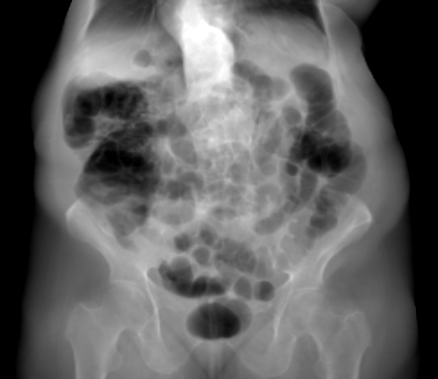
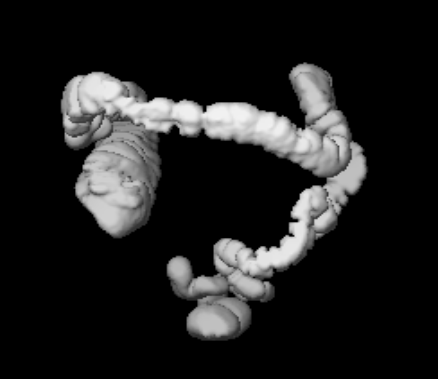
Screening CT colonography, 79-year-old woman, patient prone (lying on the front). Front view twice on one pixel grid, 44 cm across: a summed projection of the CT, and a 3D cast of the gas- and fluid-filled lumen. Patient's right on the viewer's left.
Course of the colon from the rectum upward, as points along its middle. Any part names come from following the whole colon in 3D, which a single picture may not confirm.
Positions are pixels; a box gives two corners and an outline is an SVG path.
Rectum: (x=208, y=330) -> (x=235, y=314) -> (x=214, y=292) -> (x=202, y=287).
Rectosigmoid region: (x=202, y=287) -> (x=179, y=272) -> (x=189, y=288).
Sigmoid colon: (x=189, y=288) -> (x=219, y=286) -> (x=243, y=289) -> (x=266, y=292) -> (x=241, y=281) -> (x=223, y=250) -> (x=245, y=262) -> (x=276, y=261) -> (x=302, y=236) -> (x=312, y=202) -> (x=319, y=204).
Sigmoid-descending junction: (x=319, y=204) -> (x=322, y=225) -> (x=332, y=196) -> (x=344, y=180).
Descending colon: (x=344, y=180) -> (x=342, y=156) -> (x=317, y=146) -> (x=322, y=108) -> (x=321, y=100).
Splenic flexure: (x=321, y=100) -> (x=309, y=80) -> (x=319, y=110).
Transverse colon: (x=319, y=110) -> (x=340, y=142) -> (x=322, y=160) -> (x=290, y=144) -> (x=254, y=125) -> (x=217, y=124) -> (x=179, y=116) -> (x=139, y=113) -> (x=107, y=95) -> (x=83, y=103) -> (x=80, y=128) -> (x=82, y=130).
Right colic (hepatic) flexure: (x=82, y=130) -> (x=98, y=105) -> (x=124, y=102) -> (x=126, y=114).
Ascending colon: (x=126, y=114) -> (x=130, y=149) -> (x=130, y=155).
Upper cecum or lowest ascending colon: (x=130, y=155) -> (x=126, y=176).
Cecum: (x=126, y=176) -> (x=115, y=198) -> (x=118, y=205).
The colon measures 152 cm along its middle. It holds 1,230 mL of gas and 100 mL of fluid. Most fluid lies in the transverse colon (50 mL). The lumen is widest in the upper cecum or lowest ascending colon (4.2 cm). The splenic flexure is 10 cm and the hepatic flexure 8 cm above the iliac crests.